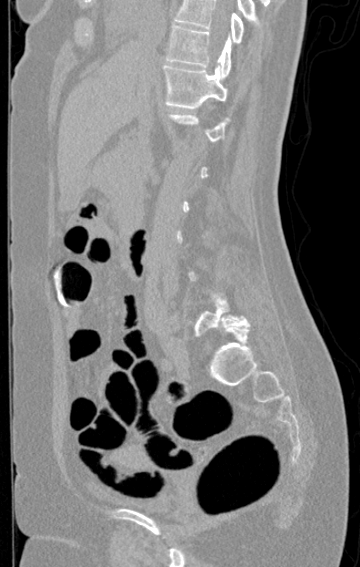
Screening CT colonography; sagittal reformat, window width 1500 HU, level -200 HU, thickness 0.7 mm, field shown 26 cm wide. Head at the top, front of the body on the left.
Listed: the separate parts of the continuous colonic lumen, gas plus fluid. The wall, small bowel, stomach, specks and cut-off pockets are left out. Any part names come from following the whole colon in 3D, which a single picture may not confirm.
In pixels: boxes by their left, top, right and bottom edges, outlines as x,y pairs in turn, points as (x, y).
Position: prone, as the fluid layers on the front side.
The plane lies 3 cm right of the midline. 3 separate pieces of colon lumen.
1. Transverse colon: (l=55, t=260, r=90, b=305); 2.5 cm wide; about 25% fluid, tagged bright, near 370 HU, up to 9 mm deep, fluid at (l=55, t=260, r=67, b=305).
2. Sigmoid colon: (l=173, t=391, r=231, b=439); 3.0 cm wide; filled with gas.
3. Rectum: (l=198, t=436, r=278, b=513); 4.3 cm wide; gas-filled, no fluid.